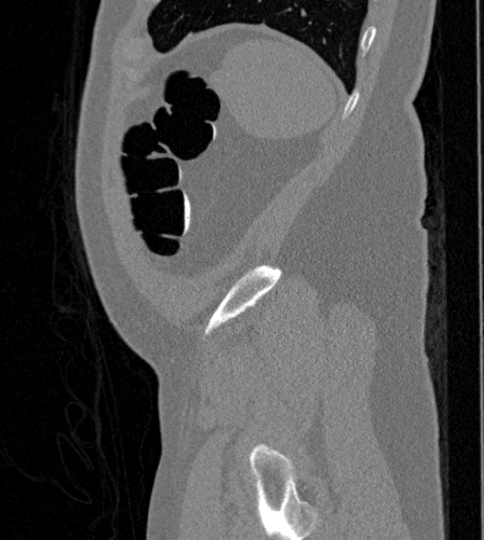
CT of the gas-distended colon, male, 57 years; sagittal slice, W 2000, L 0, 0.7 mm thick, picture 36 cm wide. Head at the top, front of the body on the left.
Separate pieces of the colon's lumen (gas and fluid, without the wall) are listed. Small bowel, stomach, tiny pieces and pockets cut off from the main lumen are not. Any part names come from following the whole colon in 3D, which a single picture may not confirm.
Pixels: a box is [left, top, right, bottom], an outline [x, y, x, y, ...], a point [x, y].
Position: supine (face up), as the fluid layers on the posterior side.
The plane lies 12 cm left of the midline. Colon lumen: one piece.
1. Colon: outline [178, 71, 185, 71, 189, 79, 201, 79, 204, 87, 216, 95, 219, 108, 214, 120, 204, 120, 211, 127, 211, 139, 194, 157, 182, 159, 159, 140, 157, 145, 165, 152, 152, 150, 144, 156, 148, 161, 164, 157, 174, 161, 176, 183, 154, 191, 183, 191, 189, 204, 186, 232, 158, 235, 178, 244, 173, 253, 161, 254, 150, 249, 143, 231, 136, 228, 131, 198, 139, 195, 128, 191, 121, 158, 128, 155, 123, 151, 123, 143, 132, 127, 146, 123, 156, 130, 154, 117, 158, 110, 164, 108, 169, 115, 173, 113, 165, 92, 170, 75]; 3.3 cm wide; a little fluid, tagged bright, near 930 HU, up to 6 mm deep, fluid at [182, 196, 189, 233].